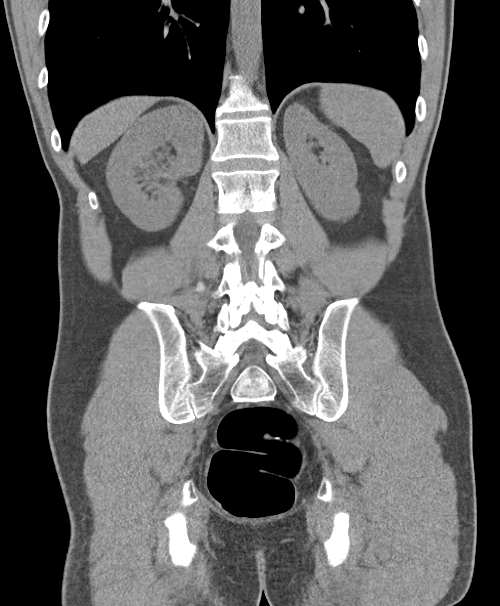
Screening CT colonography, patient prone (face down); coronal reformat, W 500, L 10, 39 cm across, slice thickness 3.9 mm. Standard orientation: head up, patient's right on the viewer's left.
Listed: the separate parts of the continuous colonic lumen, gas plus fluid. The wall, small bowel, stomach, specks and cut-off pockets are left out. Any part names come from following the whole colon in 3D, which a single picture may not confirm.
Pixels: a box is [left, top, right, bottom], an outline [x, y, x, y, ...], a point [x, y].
Colon lumen: one piece.
| Part | Side | Place | Width | Content |
| --- | --- | --- | --- | --- |
| rectum near the sigmoid colon | near the midline | [208, 408, 299, 516] | 3.9 cm | gas-filled, no fluid |